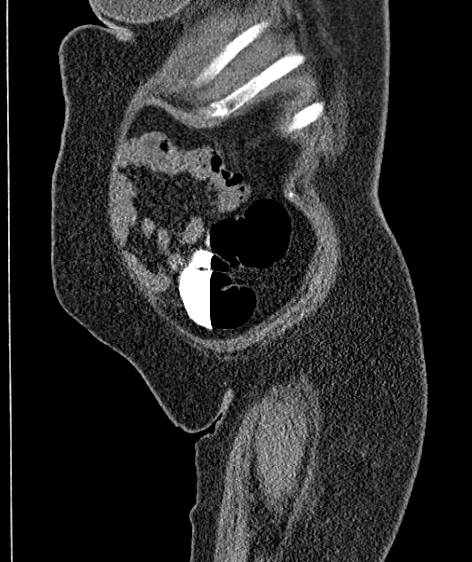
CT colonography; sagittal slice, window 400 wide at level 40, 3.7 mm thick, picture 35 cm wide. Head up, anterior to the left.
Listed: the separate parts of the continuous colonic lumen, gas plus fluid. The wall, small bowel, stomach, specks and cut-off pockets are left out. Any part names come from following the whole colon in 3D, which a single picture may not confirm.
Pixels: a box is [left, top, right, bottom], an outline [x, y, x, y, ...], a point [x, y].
Position: prone (lying on the front), as the fluid layers on the front side.
The plane lies 15 cm left of the midline. 2 separate pieces of colon lumen.
1. Colonic loop: outline [196, 255, 211, 255, 224, 266, 225, 269, 211, 268, 212, 274, 229, 279, 218, 287, 219, 292, 228, 292, 232, 288, 239, 294, 245, 290, 250, 292, 251, 309, 241, 323, 230, 327, 208, 327, 196, 322, 187, 312, 179, 290, 180, 275, 184, 271, 206, 269, 202, 265, 191, 264]; 2.8 cm wide; fluid fills about 50%, tagged (910 HU), up to 27 mm deep, fluid at [179, 255, 214, 327].
2. Colonic loop: outline [260, 202, 278, 205, 288, 221, 287, 242, 280, 256, 261, 267, 254, 262, 246, 264, 238, 252, 232, 253, 236, 262, 231, 261, 208, 243, 212, 241, 212, 234, 218, 225, 230, 220, 235, 223, 239, 220, 246, 222, 250, 208]; 3.4 cm wide; gas only.